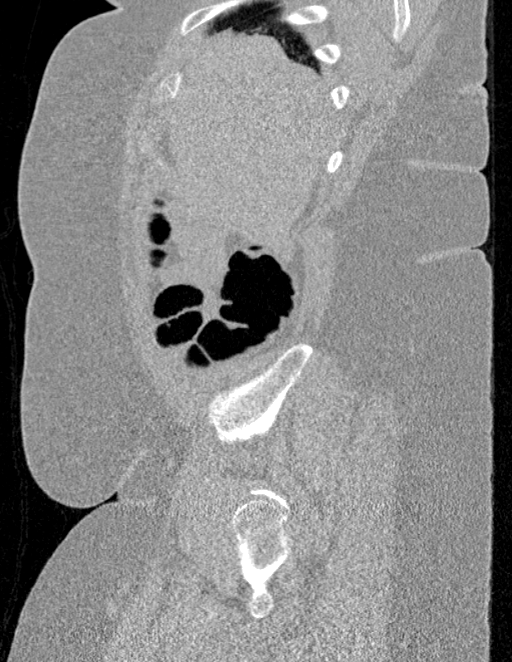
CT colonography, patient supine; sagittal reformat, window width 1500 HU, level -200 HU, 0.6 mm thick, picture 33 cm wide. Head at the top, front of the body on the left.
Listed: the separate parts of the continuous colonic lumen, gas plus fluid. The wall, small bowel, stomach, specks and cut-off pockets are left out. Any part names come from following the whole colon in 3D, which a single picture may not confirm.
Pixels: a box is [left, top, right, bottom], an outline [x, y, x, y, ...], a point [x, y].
The plane lies 12 cm right of the midline. The open lumen of the colon shows in 3 places.
Loop of colon at [150, 215, 169, 243]: 1.1 cm wide, gas-filled, no fluid. Loop of colon at [189, 345, 207, 365]: 0.8 cm wide, no fluid. Loop of colon at outline [237, 251, 251, 260, 267, 255, 278, 264, 289, 279, 291, 306, 286, 310, 287, 316, 279, 315, 277, 327, 267, 332, 262, 341, 215, 360, 198, 342, 208, 323, 218, 320, 229, 330, 249, 328, 247, 323, 227, 319, 220, 312, 223, 305, 230, 307, 233, 303, 232, 299, 222, 297, 222, 289, 230, 270, 229, 261]: 3.8 cm wide, no fluid.